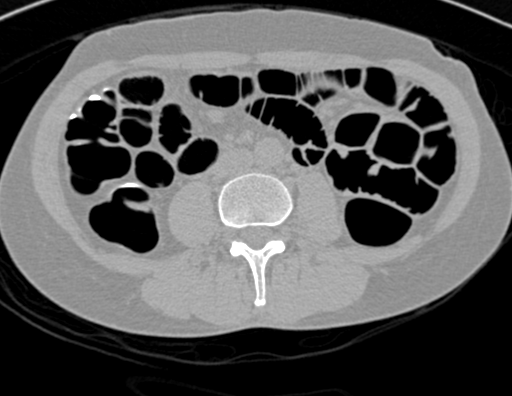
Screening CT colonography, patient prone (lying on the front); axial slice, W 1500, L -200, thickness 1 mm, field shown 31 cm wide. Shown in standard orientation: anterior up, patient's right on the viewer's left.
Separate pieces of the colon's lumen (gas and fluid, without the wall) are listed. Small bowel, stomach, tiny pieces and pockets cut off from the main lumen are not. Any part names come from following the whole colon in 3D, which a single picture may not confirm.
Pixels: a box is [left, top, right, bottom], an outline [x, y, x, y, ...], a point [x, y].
Height: about 2 cm above the iliac crests. 3 separate pieces of colon lumen.
| Part | Side | Place | Width | Content |
| --- | --- | --- | --- | --- |
| transverse colon | on the patient's right | outline [88, 101, 101, 101, 115, 111, 103, 131, 116, 135, 117, 141, 98, 136, 96, 142, 103, 147, 126, 150, 130, 160, 124, 174, 102, 179, 92, 192, 83, 193, 72, 183, 74, 173, 67, 151, 70, 146, 87, 145, 93, 140, 79, 137, 67, 139, 66, 133, 71, 120, 84, 118, 82, 111] | 2.3 cm | gas, with bright residue at its wall |
| ascending colon | on the patient's right | outline [126, 183, 139, 184, 147, 198, 134, 200, 123, 197, 122, 203, 133, 211, 153, 216, 157, 240, 152, 248, 145, 251, 136, 251, 120, 242, 106, 239, 90, 223, 91, 210, 95, 206, 109, 203, 119, 185] | 2.3 cm | fluid fills about 5%, contrast-tagged, about 630 HU, up to 4 mm deep, fluid at [119, 183, 140, 188] |
| descending colon | on the patient's left | [345, 199, 410, 245] | 2.6 cm | no fluid |